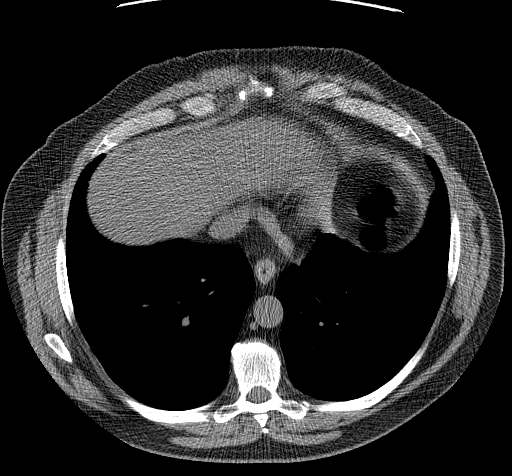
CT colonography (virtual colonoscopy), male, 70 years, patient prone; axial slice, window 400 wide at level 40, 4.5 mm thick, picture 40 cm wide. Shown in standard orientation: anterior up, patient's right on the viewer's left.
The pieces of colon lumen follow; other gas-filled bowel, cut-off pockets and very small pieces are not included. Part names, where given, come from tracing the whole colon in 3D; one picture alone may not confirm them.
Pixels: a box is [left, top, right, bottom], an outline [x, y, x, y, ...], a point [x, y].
Level: about 25 cm above the top of the iliac crests. The open lumen of the colon shows in one place.
1. Left colic (splenic) flexure, on the patient's left: outline [381, 193, 387, 195, 388, 200, 385, 204, 386, 205, 380, 212, 377, 212, 376, 215, 361, 212, 361, 208, 364, 203, 368, 203, 369, 201, 379, 198, 380, 197, 378, 195, 381, 195]; 1.1 cm wide; gas-filled, no fluid.
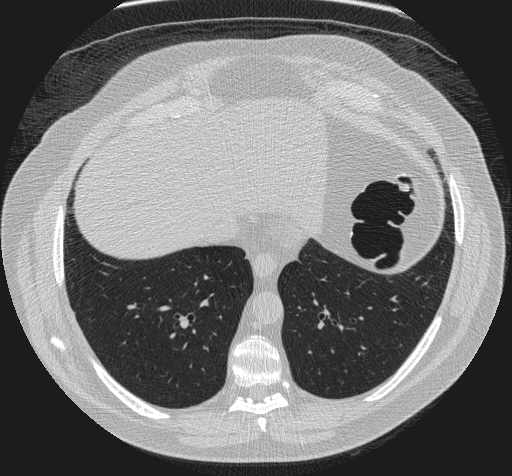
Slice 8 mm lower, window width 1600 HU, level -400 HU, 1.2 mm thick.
Colon lumen: one piece.
1. Descending colon running into the left colic (splenic) flexure, on the patient's left: outline [379, 181, 396, 185, 401, 192, 410, 191, 408, 196, 413, 202, 409, 213, 397, 210, 403, 218, 399, 224, 390, 219, 386, 221, 399, 230, 402, 242, 396, 262, 382, 268, 376, 263, 387, 256, 386, 252, 363, 257, 352, 243, 354, 225, 365, 222, 355, 217, 352, 204, 370, 184]; 3.0 cm wide; gas-filled, no fluid.
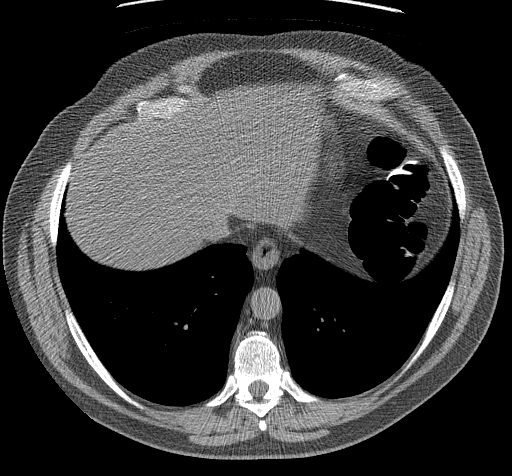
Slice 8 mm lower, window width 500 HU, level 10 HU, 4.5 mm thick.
3 separate pieces of colon lumen.
1. Descending colon running into the left colic (splenic) flexure, on the patient's left: outline [407, 165, 417, 167, 426, 184, 421, 188, 424, 193, 418, 201, 408, 199, 415, 207, 408, 216, 397, 212, 401, 220, 386, 217, 384, 221, 404, 226, 397, 248, 401, 250, 400, 256, 410, 261, 402, 276, 382, 281, 365, 264, 375, 256, 369, 253, 361, 258, 352, 249, 349, 228, 355, 219, 351, 216, 351, 207, 368, 186, 377, 182, 386, 182, 403, 193, 403, 187, 391, 177, 420, 173]; 3.1 cm wide; gas-filled; some tagged residue lies along the wall.
2. Left colic (splenic) flexure running into the transverse colon, on the patient's left: [371, 139, 401, 167]; 2.0 cm wide; gas only.
3. Descending colon, on the patient's left: [407, 235, 422, 251]; 1.1 cm wide; gas-filled, no fluid.